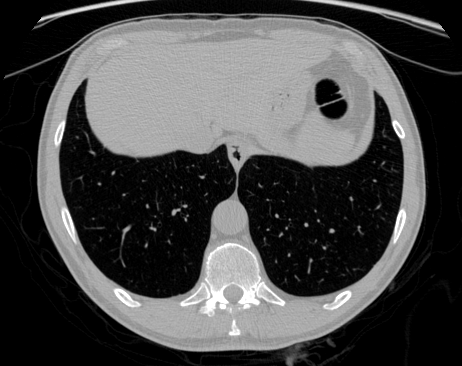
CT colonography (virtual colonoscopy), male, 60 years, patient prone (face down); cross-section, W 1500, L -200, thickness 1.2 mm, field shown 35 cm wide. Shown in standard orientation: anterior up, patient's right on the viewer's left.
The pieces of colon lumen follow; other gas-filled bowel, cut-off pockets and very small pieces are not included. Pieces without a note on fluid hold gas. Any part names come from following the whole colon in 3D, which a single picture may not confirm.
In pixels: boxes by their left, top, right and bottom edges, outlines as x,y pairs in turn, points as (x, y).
Height: about 19 cm above the top of the iliac crests. 2 separate pieces of colon lumen.
1. Colonic loop, on the patient's left: (l=316, t=80, r=340, b=104); 1.4 cm wide.
2. Colonic loop, on the patient's left: (l=321, t=100, r=346, b=117); 1.1 cm wide.